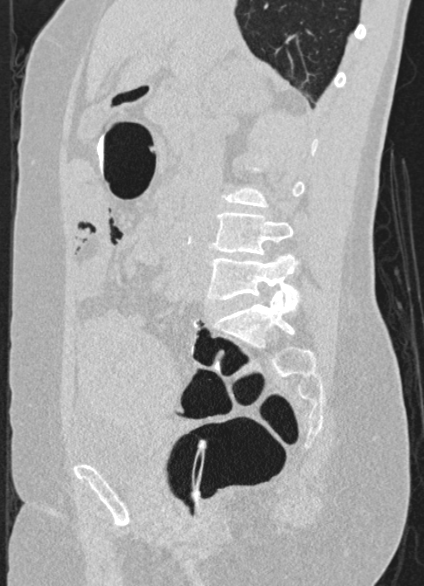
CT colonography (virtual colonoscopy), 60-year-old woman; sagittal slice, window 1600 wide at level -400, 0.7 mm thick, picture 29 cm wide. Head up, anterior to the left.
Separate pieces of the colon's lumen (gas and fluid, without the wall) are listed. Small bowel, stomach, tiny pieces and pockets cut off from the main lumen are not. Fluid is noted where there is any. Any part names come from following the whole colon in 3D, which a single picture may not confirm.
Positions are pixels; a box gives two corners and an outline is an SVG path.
The fluid lies against the anterior wall of the bowel, so the patient is prone.
The plane lies 2 cm right of the midline. The open lumen of the colon shows in 6 places.
Colonic loop at x1=97 y1=123 x2=155 y2=198: 3.4 cm wide, about 5% fluid, tagged bright, near 750 HU, up to 6 mm deep, fluid at x1=97 y1=135 x2=105 y2=170. Colonic loop at outline M237 418L258 423L280 444L285 455L282 466L268 480L227 484L203 497L200 485L208 441L200 436L190 470L192 514L170 483L168 463L172 451L181 437L192 430Z: 4.5 cm wide, gas-filled; some tagged residue lies along the wall. Colonic loop at x1=181 y1=370 x2=231 y2=418: 2.7 cm wide. Colonic loop at outline M203 329L208 331L207 335L212 339L222 338L237 346V349L247 358L246 362L232 373L224 374L222 372V359L225 356V350L220 348L215 352L211 360L212 363L209 365L201 363L194 357V353L196 349L195 344L199 337L198 333Z: 1.4 cm wide. Colonic loop at x1=233 y1=374 x2=263 y2=405: 1.7 cm wide. Colonic loop at outline M272 395L284 399L292 411L297 432L296 439L293 442L289 443L285 441L261 413V406Z: 1.8 cm wide.